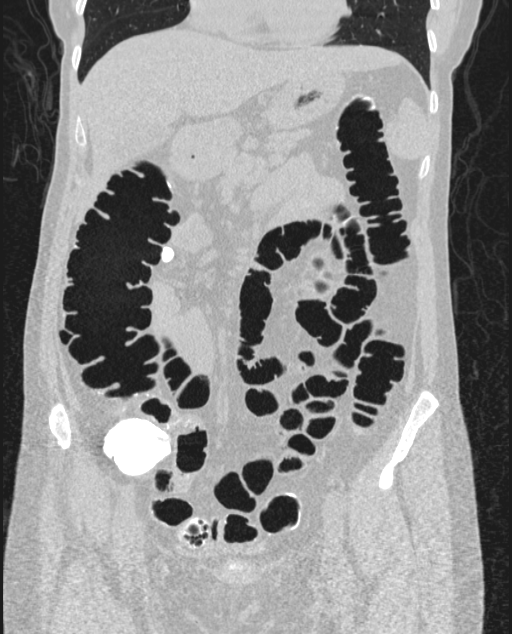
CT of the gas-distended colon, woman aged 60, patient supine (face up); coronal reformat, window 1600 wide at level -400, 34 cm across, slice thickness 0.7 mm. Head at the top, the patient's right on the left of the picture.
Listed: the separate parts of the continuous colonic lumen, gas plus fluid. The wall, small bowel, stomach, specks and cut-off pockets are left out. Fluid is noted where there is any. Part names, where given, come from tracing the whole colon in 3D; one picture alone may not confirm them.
Positions are pixels; a box gives two corners and an outline is an SVG path.
Colon lumen: 6 pieces.
Ascending colon near the cecum, on the patient's right, at outline M144 162L159 170L170 193L169 199L153 195L151 200L176 212L178 221L162 223L170 232L163 243L146 239L160 247L156 263L140 261L150 270L148 279L125 282L128 290L145 286L151 292L150 302L139 307L149 310V324L127 325L124 330L135 335L123 344L153 338L157 352L142 362L156 365L145 376L153 384L110 395L119 381L92 387L82 375L105 356L79 363L69 351L81 335L65 326L67 315L78 313L63 303L67 287L75 284L68 262L81 248L77 232L88 223L87 212L111 218L95 206L98 195H114L108 182L124 171L143 178L135 167Z: 4.1 cm wide, gas, with bright residue at its wall. Cecum, on the patient's right, at x1=105 y1=421 x2=168 y2=475: 3.0 cm wide, fluid-filled, almost no gas, tagged (2110 HU). Sigmoid colon, near the midline, at x1=261 y1=496 x2=296 y2=531: 1.7 cm wide, gas, with bright residue at its wall. Descending colon running into the splenic flexure, on the patient's left, at outline M356 97L372 99L374 107L366 111L378 113L381 126L376 131L382 135L376 141L384 143L385 159L392 170L387 174L397 179V194L385 199H398L401 206L386 215H399L392 223L405 222L399 235L406 236L409 243L403 250L405 256L392 262L374 260L367 230L381 223L368 221L380 216L361 214V207L371 201H359V196L350 192L356 181L349 180L347 175L354 167L347 168L344 158L352 152L341 149L337 135L341 116Z: 2.5 cm wide, a trace of fluid. Sigmoid-descending junction, on the patient's left, at x1=353 y1=413 x2=371 y2=426: 0.6 cm wide. Sigmoid-descending junction, on the patient's left, at x1=354 y1=341 x2=403 y2=403: 2.0 cm wide.